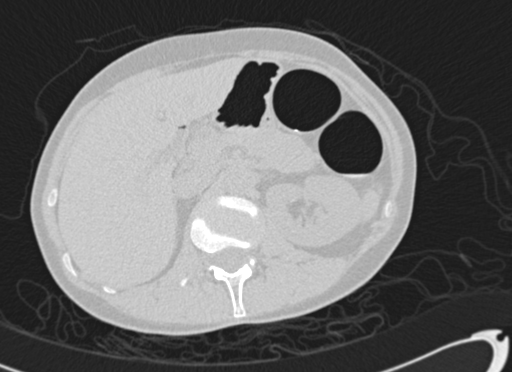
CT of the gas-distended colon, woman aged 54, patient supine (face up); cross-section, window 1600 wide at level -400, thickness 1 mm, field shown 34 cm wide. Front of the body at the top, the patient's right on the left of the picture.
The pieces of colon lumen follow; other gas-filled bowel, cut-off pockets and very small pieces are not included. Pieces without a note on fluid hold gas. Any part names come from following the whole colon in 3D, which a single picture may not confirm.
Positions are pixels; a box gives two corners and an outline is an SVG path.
Level: about 9 cm above the iliac crests. The open lumen of the colon shows in 2 places.
| Part | Side | Place | Width |
| --- | --- | --- | --- |
| transverse colon near the splenic flexure | on the patient's left | x1=273 y1=70 x2=340 y2=130 | 3.9 cm |
| descending colon near the splenic flexure | on the patient's left | x1=319 y1=111 x2=381 y2=172 | 3.7 cm |